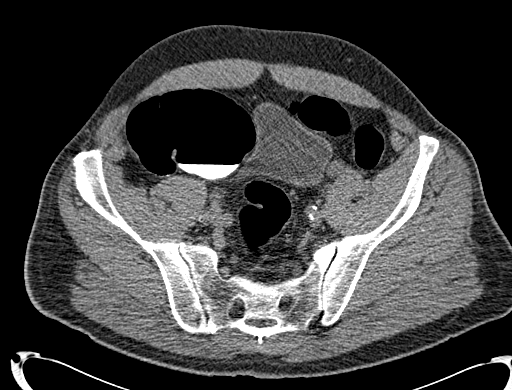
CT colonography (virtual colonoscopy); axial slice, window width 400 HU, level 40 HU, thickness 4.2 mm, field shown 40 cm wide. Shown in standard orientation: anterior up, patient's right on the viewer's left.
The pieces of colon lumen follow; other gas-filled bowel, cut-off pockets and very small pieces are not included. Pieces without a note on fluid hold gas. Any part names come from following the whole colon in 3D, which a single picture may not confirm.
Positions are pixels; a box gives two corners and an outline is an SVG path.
Position: supine (lying on the back), as the fluid layers on the posterior side.
The slice lies about 9 cm below the top of the iliac crests. 4 separate pieces of colon lumen.
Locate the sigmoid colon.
Near the midline, x1=242 y1=184 x2=289 y2=242, 2.1 cm wide; on the patient's left, x1=300 y1=97 x2=346 y2=133, 2.4 cm wide; sigmoid colon near the descending colon, on the patient's left, x1=356 y1=127 x2=382 y2=167, 1.9 cm wide.
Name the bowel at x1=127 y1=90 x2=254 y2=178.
Cecum, 5.7 cm wide, fluid fills about 10%, tagged (750 HU), up to 13 mm deep, fluid at x1=179 y1=162 x2=237 y2=178.
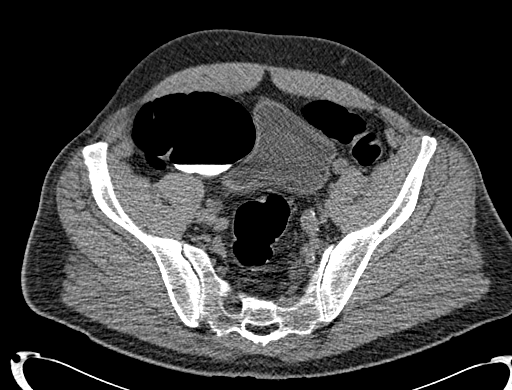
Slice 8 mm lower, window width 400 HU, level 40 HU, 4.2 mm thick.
The open lumen of the colon shows in 4 places.
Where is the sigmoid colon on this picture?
Near the midline, x1=235 y1=197 x2=288 y2=263, 3.2 cm wide; on the patient's left, outline M320 102L331 103L343 108L348 114L356 116L360 120L361 128L355 131L347 142L335 136H330L320 126L318 127L311 122L306 115L308 107Z, 2.3 cm wide; on the patient's left, outline M367 136L370 137L364 142L363 145L365 147L375 146L377 148V154L371 161L365 164L361 162L353 153V151L356 145Z, 1.2 cm wide.
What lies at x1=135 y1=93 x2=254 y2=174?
Cecum, 5.8 cm wide, fluid fills about 5%, tagged (680 HU), up to 10 mm deep, fluid at x1=174 y1=162 x2=230 y2=174.
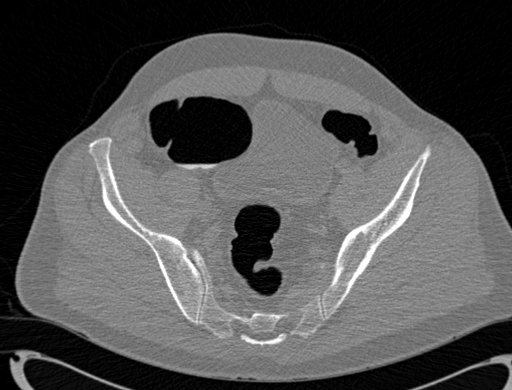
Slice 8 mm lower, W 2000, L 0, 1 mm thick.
3 separate pieces of colon lumen.
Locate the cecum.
On the patient's right, x1=150 y1=97 x2=251 y2=168, 5.2 cm wide, about 5% fluid, tagged bright, near 500 HU, up to 5 mm deep, fluid at x1=177 y1=162 x2=217 y2=168.
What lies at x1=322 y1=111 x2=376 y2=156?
Sigmoid colon, 2.1 cm wide.
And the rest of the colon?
Sigmoid colon near the rectum, near the midline, x1=232 y1=205 x2=280 y2=294, 3.0 cm wide.